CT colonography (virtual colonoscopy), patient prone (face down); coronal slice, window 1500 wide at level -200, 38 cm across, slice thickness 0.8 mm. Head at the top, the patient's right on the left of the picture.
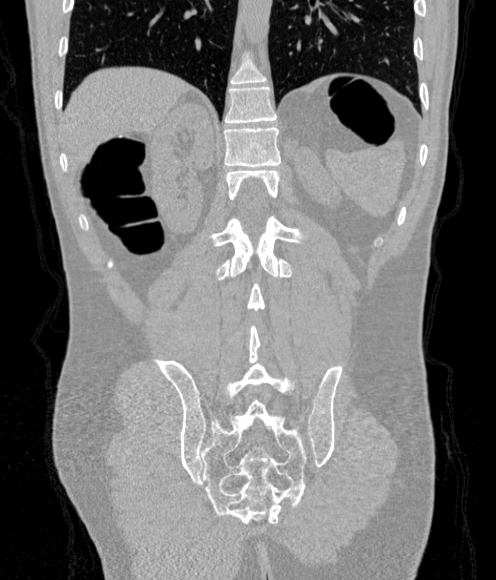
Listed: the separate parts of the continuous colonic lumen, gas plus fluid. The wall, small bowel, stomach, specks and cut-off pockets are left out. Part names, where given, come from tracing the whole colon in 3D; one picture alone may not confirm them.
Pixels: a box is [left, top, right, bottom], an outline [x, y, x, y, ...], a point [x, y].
2 separate pieces of colon lumen.
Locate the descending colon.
On the patient's left, [329, 77, 393, 144], 3.4 cm wide, filled with gas.
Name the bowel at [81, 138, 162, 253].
Hepatic flexure running into the ascending colon, 3.7 cm wide, gas only.